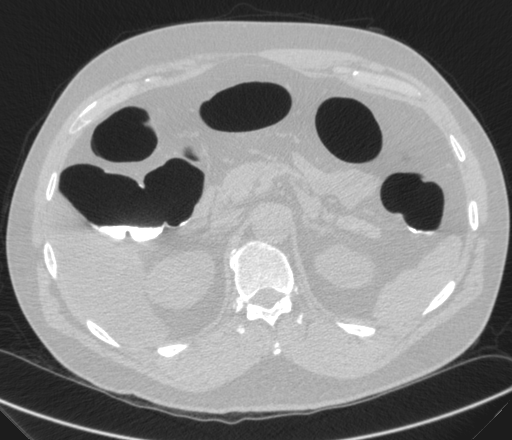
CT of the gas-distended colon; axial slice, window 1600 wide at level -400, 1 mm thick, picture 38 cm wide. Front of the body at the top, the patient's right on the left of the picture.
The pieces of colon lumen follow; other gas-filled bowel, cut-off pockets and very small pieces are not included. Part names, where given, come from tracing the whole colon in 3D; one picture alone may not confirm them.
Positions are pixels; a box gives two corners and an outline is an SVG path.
Position: supine (lying on the back), as the fluid layers on the back side.
Level: about 15 cm above the iliac crests. 5 separate pieces of colon lumen.
1. Right colic (hepatic) flexure, on the patient's right: x1=60 y1=159 x2=202 y2=240; 4.3 cm wide; fluid fills about 15%, tagged bright, near 1040 HU, up to 18 mm deep, fluid at x1=92 y1=217 x2=163 y2=240.
2. Transverse colon, on the patient's right: x1=92 y1=108 x2=156 y2=161; 3.5 cm wide; gas-filled, no fluid.
3. Transverse colon, near the midline: x1=201 y1=83 x2=290 y2=131; 3.5 cm wide; gas only.
4. Transverse colon near the left colic (splenic) flexure, on the patient's left: x1=316 y1=98 x2=380 y2=161; 4.2 cm wide; gas-filled, no fluid.
5. Descending colon, on the patient's left: x1=381 y1=173 x2=442 y2=234; 3.1 cm wide; about 5% fluid, tagged bright, near 260 HU, fluid at x1=410 y1=225 x2=432 y2=234.